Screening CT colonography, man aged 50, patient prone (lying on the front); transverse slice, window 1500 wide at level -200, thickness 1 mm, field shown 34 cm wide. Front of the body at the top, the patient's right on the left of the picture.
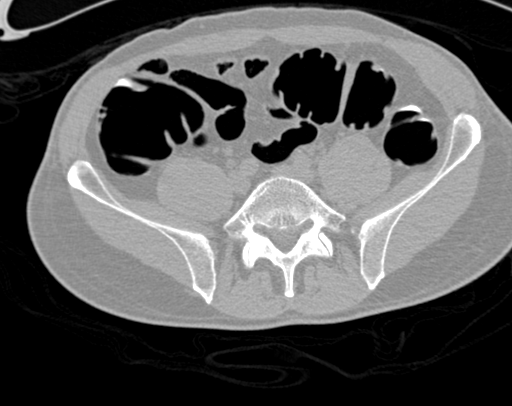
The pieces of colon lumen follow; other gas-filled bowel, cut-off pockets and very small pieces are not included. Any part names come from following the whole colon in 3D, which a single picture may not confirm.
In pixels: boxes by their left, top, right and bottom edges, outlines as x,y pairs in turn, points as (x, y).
The slice lies about 3 cm below the iliac crests. The open lumen of the colon shows in 4 places.
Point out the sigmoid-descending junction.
On the patient's left, (l=384, t=105, r=436, b=164), 2.6 cm wide, about 10% fluid, tagged (640 HU), fluid at (l=400, t=105, r=428, b=122).
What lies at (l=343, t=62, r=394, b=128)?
Transverse colon, 2.5 cm wide, gas-filled, no fluid.
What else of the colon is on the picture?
Cecum-ascending junction, on the patient's right, outline (137,80,184,92,199,104,202,120,192,131,181,111,179,118,186,138,177,143,165,128,163,136,170,152,163,158,122,154,123,159,145,167,143,172,134,174,116,171,109,164,100,134,108,109,103,105,106,97,117,87,145,92,149,86), 3.9 cm wide, gas, with bright residue at its wall.
Transverse colon, on the patient's left, (l=274, t=49, r=344, b=123), 3.3 cm wide, filled with gas.